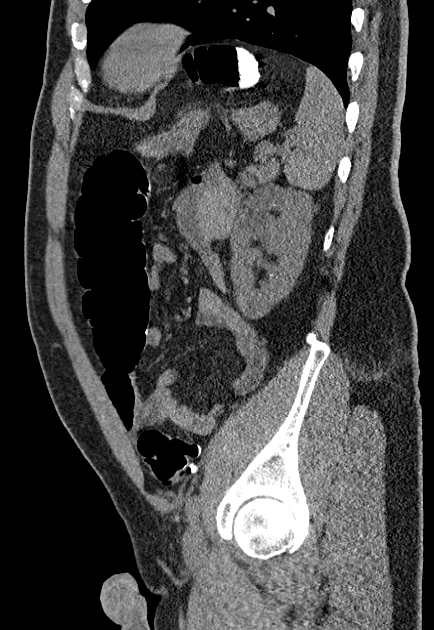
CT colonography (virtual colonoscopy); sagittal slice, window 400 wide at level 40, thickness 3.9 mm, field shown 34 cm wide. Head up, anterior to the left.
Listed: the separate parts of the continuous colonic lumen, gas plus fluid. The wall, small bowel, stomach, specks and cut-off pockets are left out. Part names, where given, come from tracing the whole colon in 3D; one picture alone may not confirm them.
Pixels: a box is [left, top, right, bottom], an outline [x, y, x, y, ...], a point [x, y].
Position: supine (face up), as the fluid layers on the back side.
The plane lies 8 cm left of the midline. The open lumen of the colon shows in 4 places.
Transverse colon at [76, 152, 147, 373]: 4.6 cm wide, gas-filled, no fluid. Sigmoid colon at outline [149, 431, 159, 433, 169, 443, 174, 439, 188, 447, 195, 446, 197, 453, 193, 456, 183, 452, 181, 457, 185, 463, 182, 466, 178, 466, 172, 474, 164, 474, 161, 478, 157, 475, 152, 465, 152, 462, 159, 459, 159, 454, 157, 452, 142, 454, 138, 447, 142, 434]: 1.8 cm wide, gas only. Left colic (splenic) flexure at [185, 57, 195, 76]: 0.6 cm wide, filled with gas. Left colic (splenic) flexure at [195, 46, 258, 85]: 2.9 cm wide, fluid fills about 35%, tagged bright, near 540 HU, up to 20 mm deep, fluid at [234, 48, 258, 85].